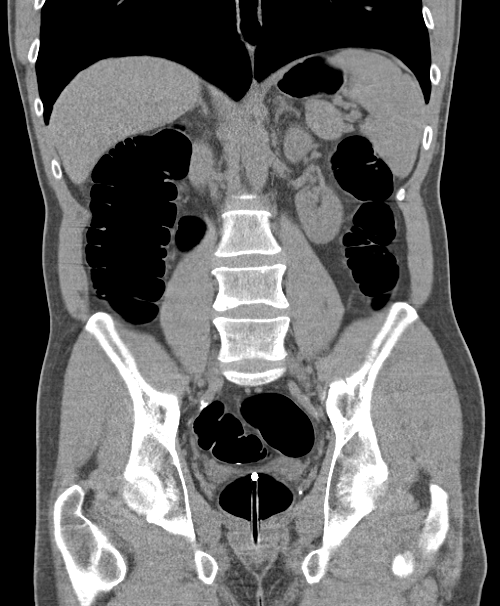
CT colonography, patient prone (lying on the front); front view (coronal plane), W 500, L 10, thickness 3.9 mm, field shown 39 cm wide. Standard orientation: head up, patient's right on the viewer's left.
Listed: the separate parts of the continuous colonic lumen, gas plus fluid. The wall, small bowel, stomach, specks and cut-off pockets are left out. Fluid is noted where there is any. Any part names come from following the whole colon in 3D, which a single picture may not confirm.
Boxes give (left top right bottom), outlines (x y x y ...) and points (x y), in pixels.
9 separate pieces of colon lumen.
1. Hepatic flexure running into the ascending colon, on the patient's right: outline (164 130 183 135 190 154 183 176 160 171 162 182 175 188 175 197 166 201 174 205 172 224 159 225 168 232 168 241 157 246 165 252 159 258 163 272 152 276 163 290 155 300 127 294 156 309 148 319 133 320 106 293 98 293 93 270 108 267 88 261 87 247 103 246 89 242 88 231 108 229 92 225 91 203 112 206 93 198 92 188 115 187 94 180 93 172 103 157 114 158 110 152 119 143 125 146 129 139 135 148 134 138); 4.3 cm wide.
2. Sigmoid colon, near the midline: outline (214 402 221 405 221 413 215 419 218 423 226 416 231 416 240 424 242 432 235 437 238 440 249 436 258 439 261 446 257 450 260 456 257 459 228 461 218 458 213 451 218 442 217 437 207 448 201 446 199 440 203 433 195 431 194 424 204 410); 1.9 cm wide; gas-filled; some tagged residue lies along the wall.
3. Rectum, near the midline: (221 476 250 519); 2.1 cm wide; gas, with bright residue at its wall.
4. Sigmoid colon near the rectum, on the patient's left: (243 395 312 456); 3.5 cm wide.
5. Rectum, near the midline: (258 474 290 518); 2.3 cm wide; gas-filled; some tagged residue lies along the wall.
6. Descending colon, on the patient's left: (333 137 391 199); 2.4 cm wide.
7. Descending colon, on the patient's left: outline (353 229 357 229 372 237 373 239 379 240 378 243 374 242 368 236 365 236 363 241 367 243 362 242 346 245 344 243 344 237 349 233 353 235 357 234); 0.9 cm wide.
8. Descending colon, on the patient's left: (347 247 396 295); 2.4 cm wide.
9. Descending colon, on the patient's left: (354 204 393 239); 2.1 cm wide.